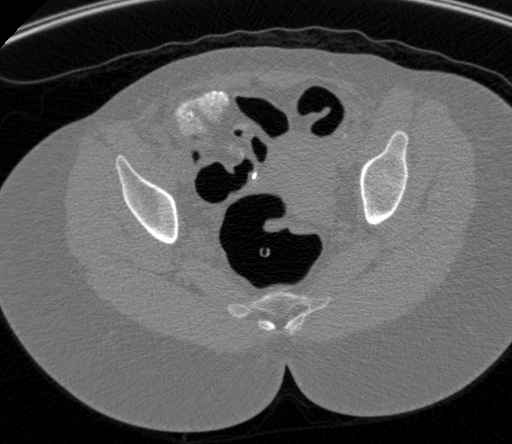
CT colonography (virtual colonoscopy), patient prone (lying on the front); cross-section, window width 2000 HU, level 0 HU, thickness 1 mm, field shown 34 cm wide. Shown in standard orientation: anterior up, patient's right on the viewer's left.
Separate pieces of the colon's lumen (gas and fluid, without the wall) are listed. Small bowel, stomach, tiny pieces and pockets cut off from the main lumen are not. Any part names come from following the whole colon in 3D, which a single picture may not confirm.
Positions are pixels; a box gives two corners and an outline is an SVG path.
Level: about 9 cm below the iliac crests. 2 separate pieces of colon lumen.
1. Rectum near the sigmoid colon, near the midline: outline M253 195L278 198L283 209L280 216L263 221V232L287 229L292 235L318 238L319 253L299 279L258 286L231 265L220 239L225 215L231 205Z; 3.4 cm wide; no fluid.
2. Sigmoid colon, on the patient's left: outline M314 87L324 89L333 95L342 108L340 120L332 131L327 134H318L313 132L312 128L316 122L331 112L332 108L329 105L323 106L318 111L311 110L303 114L298 108L299 101L305 92Z; 1.5 cm wide; gas only.
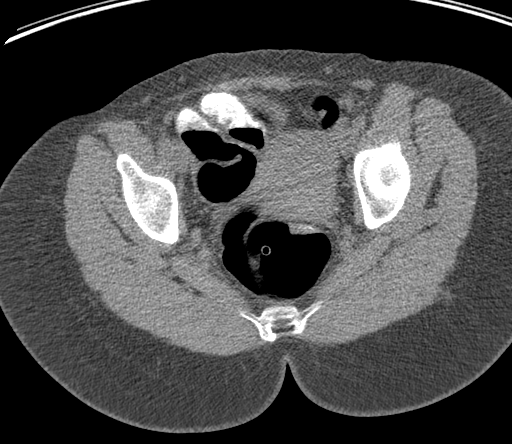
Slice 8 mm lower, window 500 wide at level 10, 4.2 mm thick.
The open lumen of the colon shows in 3 places.
1. Rectum near the sigmoid colon, near the midline: outline M244 217H247L249 220L245 222L246 224L239 234L237 242L243 268L242 278L245 282L241 281V279L228 268L224 259L228 246L224 238L226 229L231 222Z; 1.1 cm wide; gas only.
2. Rectum: outline M264 225L286 226L284 229L290 237L322 235L326 239L328 254L314 279L301 292L284 295L270 285L262 260L276 250L267 240L255 244L252 239L256 230Z; 3.2 cm wide; no fluid.
3. Sigmoid colon, on the patient's left: x1=320 y1=100 x2=336 y2=121; 0.5 cm wide; gas-filled, no fluid.
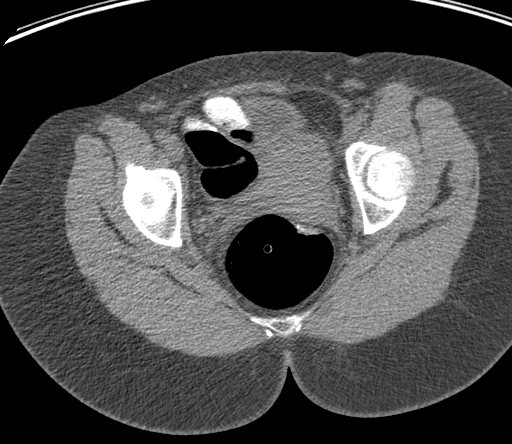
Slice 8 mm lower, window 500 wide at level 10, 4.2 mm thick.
The open lumen of the colon shows in one place.
1. Rectum, near the midline: x1=231 y1=217 x2=331 y2=307; 5.1 cm wide; filled with gas.